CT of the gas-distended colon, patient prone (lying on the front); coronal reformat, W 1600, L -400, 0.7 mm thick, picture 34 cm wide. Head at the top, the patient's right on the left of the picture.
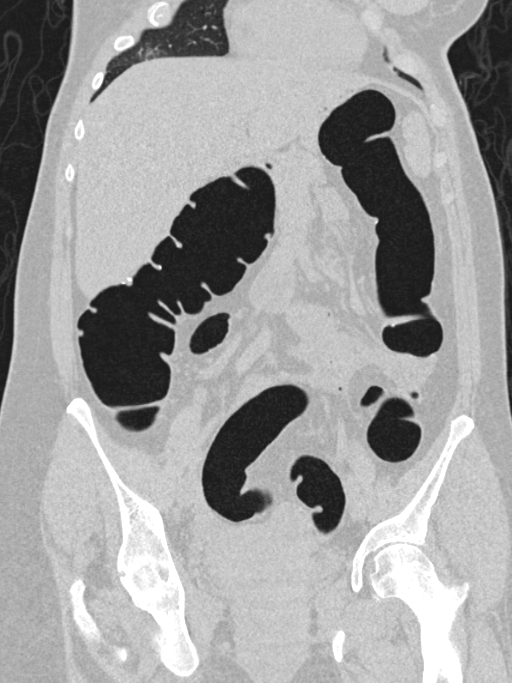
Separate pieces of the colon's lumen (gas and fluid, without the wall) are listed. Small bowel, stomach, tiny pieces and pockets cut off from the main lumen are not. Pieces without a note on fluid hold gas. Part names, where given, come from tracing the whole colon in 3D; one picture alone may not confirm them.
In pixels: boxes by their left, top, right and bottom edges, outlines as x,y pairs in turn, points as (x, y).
Colon lumen: 6 pieces.
1. Right colic (hepatic) flexure running into the ascending colon, on the patient's right: outline (243,168,263,171,273,187,266,245,250,263,235,259,245,269,226,293,216,294,202,281,210,297,199,311,186,312,177,299,179,313,174,313,158,299,173,323,147,312,173,331,169,354,158,352,169,369,163,397,104,403,84,367,79,319,86,310,98,311,91,302,104,290,131,286,143,266,160,271,162,265,152,259,155,250,167,237,183,247,171,229,186,205,196,206,191,195,221,177,249,189,236,174); 5.2 cm wide.
2. Ascending colon, on the patient's right: (l=118, t=407, r=157, b=429); 1.3 cm wide.
3. Sigmoid colon, near the midline: outline (278,386,300,389,306,404,244,467,245,478,238,494,259,492,263,505,250,517,232,520,206,499,202,478,207,455,219,431,235,412,266,389); 3.1 cm wide.
4. Sigmoid colon, on the patient's left: outline (303,457,323,461,338,478,343,492,344,503,340,517,337,524,327,531,320,529,313,517,314,514,321,513,323,507,319,503,309,506,297,494,303,476,298,474,293,479,291,477,293,466); 2.4 cm wide.
5. Left colic (splenic) flexure running into the transverse colon, on the patient's left: outline (368,90,388,99,394,119,388,130,370,134,363,142,379,138,391,141,403,173,419,193,428,214,433,244,432,277,428,293,419,300,438,322,441,340,438,348,426,355,394,350,384,342,386,327,426,318,420,313,385,312,379,299,376,271,379,218,364,209,345,181,343,167,330,161,319,144,320,129,333,111,357,93); 3.8 cm wide.
6. Sigmoid-descending junction, on the patient's left: (l=368, t=399, r=419, b=460); 2.8 cm wide.